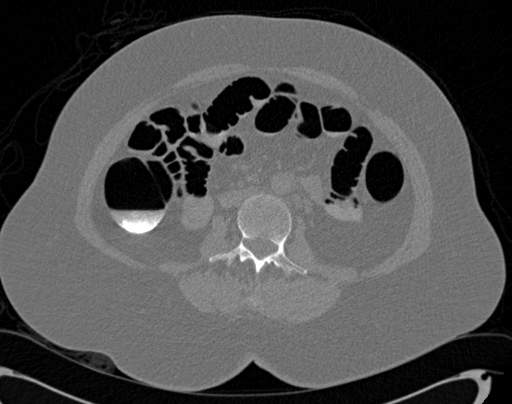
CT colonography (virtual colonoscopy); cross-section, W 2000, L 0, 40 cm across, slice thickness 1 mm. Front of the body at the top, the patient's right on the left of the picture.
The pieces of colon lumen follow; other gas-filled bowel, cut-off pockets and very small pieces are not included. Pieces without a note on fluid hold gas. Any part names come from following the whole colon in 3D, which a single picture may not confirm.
Boxes give (left top right bottom), outlines (x y x y ...) and points (x y), in pixels.
Patient supine (lying on the back): fluid settles along the back wall.
Level: about 6 cm above the iliac crests. The open lumen of the colon shows in 2 places.
| Part | Side | Place | Width | Content |
| --- | --- | --- | --- | --- |
| ascending colon | on the patient's right | (105 158 171 233) | 4.2 cm | fluid fills about 25%, tagged bright, near 750 HU, up to 20 mm deep, fluid at (110 208 163 233) |
| descending colon | on the patient's left | (366 152 402 200) | 2.9 cm | gas |